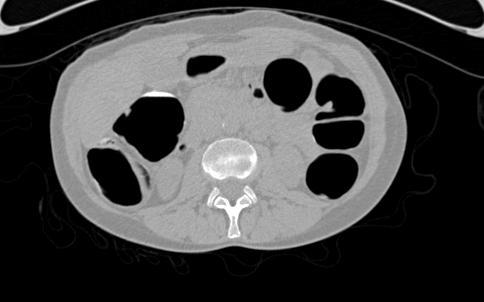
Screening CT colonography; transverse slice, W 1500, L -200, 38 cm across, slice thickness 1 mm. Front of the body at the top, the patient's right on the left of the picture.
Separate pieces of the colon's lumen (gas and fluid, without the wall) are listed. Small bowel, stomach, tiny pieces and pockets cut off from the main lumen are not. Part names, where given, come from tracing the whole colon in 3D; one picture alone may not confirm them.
Boxes give (left top right bottom), outlines (x y x y ...) and points (x y), in pixels.
Position: prone (face down), as the fluid layers on the front side.
Height: about 7 cm above the iliac crests. Colon lumen: 6 pieces.
1. Ascending colon near the hepatic flexure, on the patient's right: (88 149 140 204); 2.8 cm wide; filled with gas.
2. Transverse colon near the hepatic flexure, on the patient's right: (113 92 183 160); 4.0 cm wide; fluid fills about 5%, contrast-tagged, about 750 HU, up to 5 mm deep, fluid at (142 92 172 97).
3. Transverse colon, on the patient's left: (264 59 311 110); 3.6 cm wide; filled with gas.
4. Descending colon, on the patient's left: (306 154 357 198); 3.2 cm wide; gas-filled, no fluid.
5. Transverse colon, on the patient's left: (313 121 363 148); 2.1 cm wide; no fluid.
6. Transverse colon, on the patient's left: (316 75 364 119); 2.3 cm wide; no fluid.